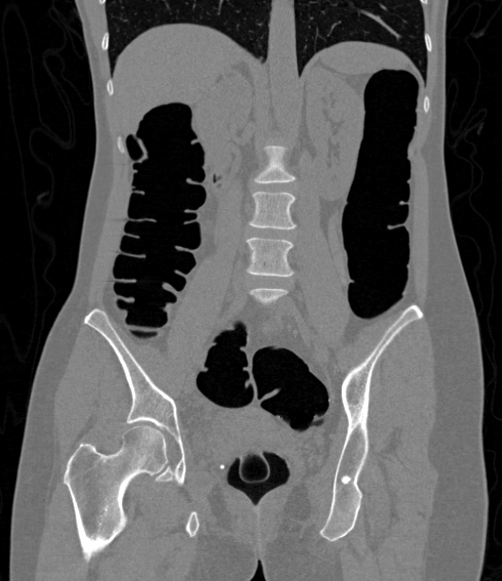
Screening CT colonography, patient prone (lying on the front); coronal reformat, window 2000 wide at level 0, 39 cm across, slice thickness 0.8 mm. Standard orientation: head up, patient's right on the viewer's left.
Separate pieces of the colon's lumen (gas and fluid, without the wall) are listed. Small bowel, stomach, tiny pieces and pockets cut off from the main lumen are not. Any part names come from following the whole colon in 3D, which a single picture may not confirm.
Positions are pixels; a box gives two corners and an outline is an SVG path.
Colon lumen: 7 pieces.
1. Stretch from the hepatic flexure to the cecum, on the patient's right: outline M169 103L189 108L196 137L189 142H198L203 152L204 177L185 181L202 186L204 201L185 208L196 216L182 222L198 223L199 244L173 246L191 253L195 263L187 273L174 269L185 281L180 290L161 283L175 297L160 307L166 321L131 324L128 310L117 302L135 298L118 294L114 285L137 280L116 278L113 271L118 255L146 257L121 249L124 236L140 238L125 231L128 221H157L128 214L132 194H145L132 184L138 171L133 165L149 157L137 132L147 113Z; 3.9 cm wide; filled with gas.
2. Hepatic flexure, on the patient's right: x1=127 y1=135 x2=141 y2=159; 0.9 cm wide; gas-filled, no fluid.
3. Sigmoid colon near the rectum, on the patient's right: outline M238 324L245 332V343L238 348L244 352L247 364L241 368L248 374L243 385L245 388L251 386L252 398L245 405L230 407L220 405L204 395L198 387L197 377L200 372L209 369L205 363L209 350L217 343L215 339L225 331H233Z; 3.2 cm wide; gas-filled, no fluid.
4. Rectum, near the midline: outline M265 453L274 454L283 460L288 474L283 483L265 490L255 501V499L253 500L254 495H248L244 490L229 483V472L231 466L237 460L238 477L244 483L257 485L265 483L271 474L270 462L266 458Z; 1.4 cm wide; filled with gas.
5. Rectum, near the midline: x1=243 y1=457 x2=266 y2=480; 1.5 cm wide; gas only.
6. Sigmoid colon, near the midline: x1=253 y1=347 x2=328 y2=428; 3.5 cm wide; gas-filled, no fluid.
7. Stretch from the junction of the sigmoid and descending colon to the left colic (splenic) flexure, on the patient's left: x1=342 y1=70 x2=417 y2=317; 4.7 cm wide; gas only.